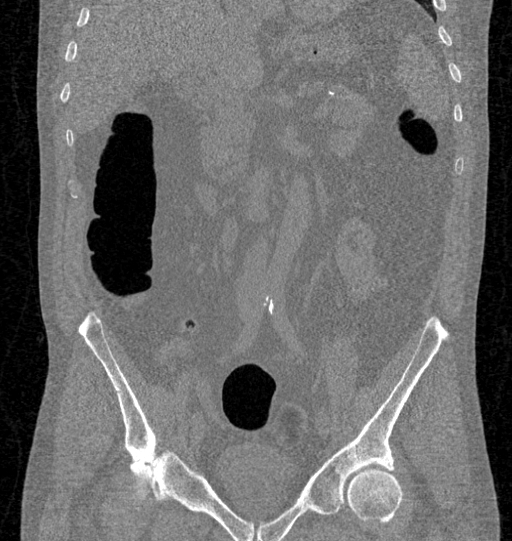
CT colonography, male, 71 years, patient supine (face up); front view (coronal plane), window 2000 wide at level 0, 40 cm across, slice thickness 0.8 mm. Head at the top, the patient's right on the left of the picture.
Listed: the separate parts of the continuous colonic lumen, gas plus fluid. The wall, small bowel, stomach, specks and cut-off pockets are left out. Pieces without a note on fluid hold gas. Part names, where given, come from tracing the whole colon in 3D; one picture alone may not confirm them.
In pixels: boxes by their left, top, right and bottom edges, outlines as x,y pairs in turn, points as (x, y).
Colon lumen: 4 pieces.
1. Ascending colon near the cecum, on the patient's right: (l=87, t=113, r=155, b=294); 4.7 cm wide.
2. Sigmoid colon near the rectum, near the midline: (l=223, t=365, r=275, b=429); 3.8 cm wide.
3. Sigmoid colon, near the midline: (l=279, t=411, r=303, b=432); 1.4 cm wide; part gas, part fluid.
4. Descending colon, on the patient's left: outline (407,111,410,111,413,115,407,120,408,122,420,119,426,122,433,130,436,146,432,153,417,151,403,136,400,129,400,124,402,122,399,118); 2.0 cm wide.